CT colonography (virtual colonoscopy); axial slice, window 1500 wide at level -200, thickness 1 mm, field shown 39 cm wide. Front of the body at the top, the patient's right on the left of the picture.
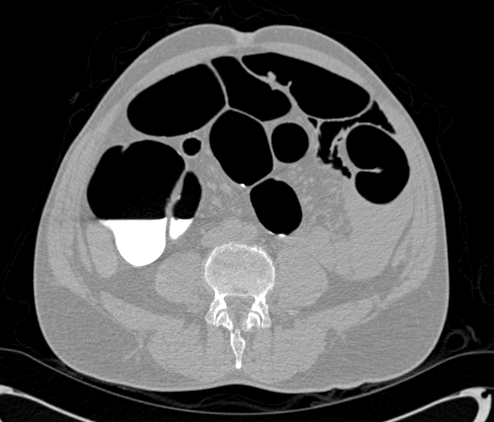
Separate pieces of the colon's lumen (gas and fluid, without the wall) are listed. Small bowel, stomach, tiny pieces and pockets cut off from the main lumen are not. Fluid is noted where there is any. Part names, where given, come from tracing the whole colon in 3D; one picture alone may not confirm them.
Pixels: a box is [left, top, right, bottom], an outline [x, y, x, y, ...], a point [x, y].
Position: supine (lying on the back), as the fluid layers on the back side.
Height: at the iliac crests. 5 separate pieces of colon lumen.
1. Colonic loop, on the patient's right: [87, 140, 184, 266]; 6.0 cm wide; 30% of it is fluid, contrast-tagged, about 1070 HU, up to 39 mm deep, fluid at [98, 217, 168, 266].
2. Colonic loop, on the patient's right: [128, 65, 224, 135]; 4.6 cm wide.
3. Colonic loop, on the patient's right: outline [187, 173, 192, 173, 197, 179, 200, 187, 199, 200, 191, 217, 191, 221, 185, 231, 179, 237, 172, 240, 171, 218, 174, 216, 175, 205, 181, 199, 184, 179]; 1.6 cm wide; about 30% fluid, tagged (760 HU), up to 20 mm deep, fluid at [171, 216, 191, 240].
4. Colonic loop, near the midline: [210, 110, 272, 185]; 4.2 cm wide.
5. Colonic loop, on the patient's left: [250, 179, 301, 234]; 3.4 cm wide.